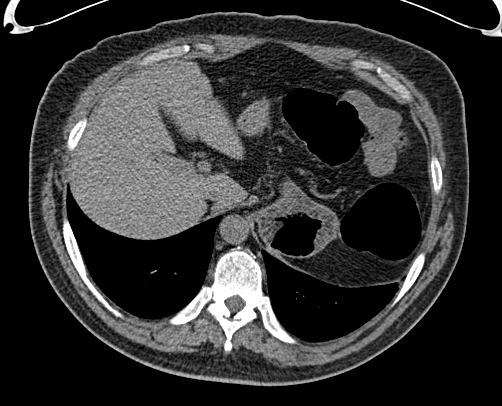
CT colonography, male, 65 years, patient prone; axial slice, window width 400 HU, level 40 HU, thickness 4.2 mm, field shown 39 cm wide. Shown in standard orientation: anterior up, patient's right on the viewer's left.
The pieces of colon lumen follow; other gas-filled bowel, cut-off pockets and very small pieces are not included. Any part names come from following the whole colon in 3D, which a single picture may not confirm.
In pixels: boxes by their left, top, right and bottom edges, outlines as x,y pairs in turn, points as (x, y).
Level: about 20 cm above the top of the iliac crests. Colon lumen: 2 pieces.
Transverse colon, on the patient's left, at outline (297,90,328,95,334,99,336,108,345,102,354,109,356,116,348,123,351,126,359,122,362,133,347,159,335,163,324,160,310,149,308,141,286,118,284,102): 3.6 cm wide, filled with gas. Descending colon near the left colic (splenic) flexure, on the patient's left, at (l=342, t=184, r=419, b=258): 4.9 cm wide, filled with gas.